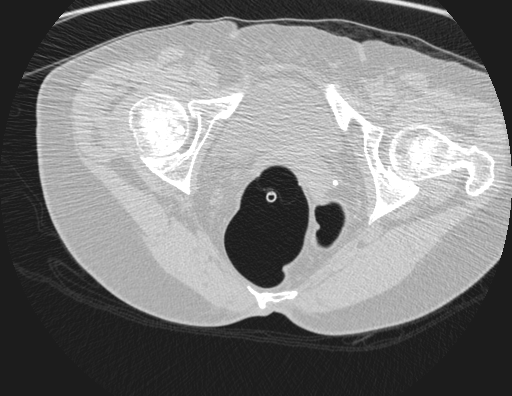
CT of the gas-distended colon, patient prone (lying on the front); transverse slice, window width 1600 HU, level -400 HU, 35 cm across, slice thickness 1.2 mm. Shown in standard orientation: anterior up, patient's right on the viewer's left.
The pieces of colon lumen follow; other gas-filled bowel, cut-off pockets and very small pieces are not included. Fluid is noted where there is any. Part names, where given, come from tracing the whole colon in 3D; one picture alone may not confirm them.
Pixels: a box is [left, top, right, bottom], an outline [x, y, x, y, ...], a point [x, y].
Height: about 14 cm below the iliac crests. The open lumen of the colon shows in 2 places.
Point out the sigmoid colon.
On the patient's left, [315, 204, 343, 245], 1.7 cm wide.
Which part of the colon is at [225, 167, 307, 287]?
Rectum, 4.9 cm wide.